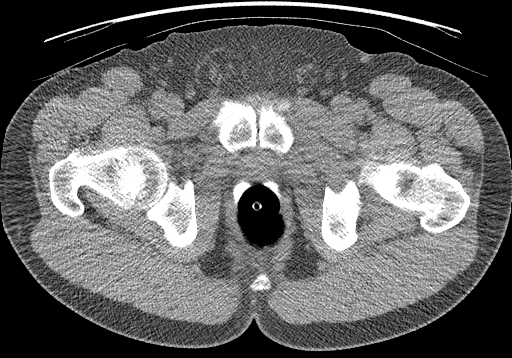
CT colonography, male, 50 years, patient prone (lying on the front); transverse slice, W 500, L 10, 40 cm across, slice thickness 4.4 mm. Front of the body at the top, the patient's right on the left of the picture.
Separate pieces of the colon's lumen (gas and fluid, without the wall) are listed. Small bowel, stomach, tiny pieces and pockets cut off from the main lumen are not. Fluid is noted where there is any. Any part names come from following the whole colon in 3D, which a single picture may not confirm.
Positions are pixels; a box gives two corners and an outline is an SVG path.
Height: about 18 cm below the iliac crests. Colon lumen: one piece.
1. Rectum, near the midline: x1=239 y1=187 x2=280 y2=240; 2.9 cm wide; gas-filled; some tagged residue lies along the wall.